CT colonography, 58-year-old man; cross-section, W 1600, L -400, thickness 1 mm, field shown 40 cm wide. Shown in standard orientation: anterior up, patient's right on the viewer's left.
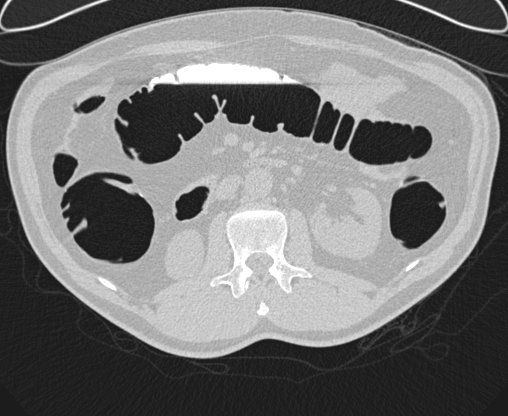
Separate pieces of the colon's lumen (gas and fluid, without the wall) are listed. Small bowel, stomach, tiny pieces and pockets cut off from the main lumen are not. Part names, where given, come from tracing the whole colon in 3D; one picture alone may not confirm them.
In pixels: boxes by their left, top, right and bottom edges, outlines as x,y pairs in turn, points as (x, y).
Position: prone (face down), as the fluid layers on the anterior side.
Level: about 8 cm above the top of the iliac crests. Colon lumen: 6 pieces.
1. Ascending colon, on the patient's right: (l=61, t=173, r=153, b=262); 5.0 cm wide; no fluid.
2. Transverse colon, across the midline: outline (209,63,269,68,311,89,319,102,309,134,288,132,282,121,273,131,261,130,253,125,253,114,246,123,232,122,223,112,227,99,223,98,220,105,213,93,210,97,217,109,213,118,205,122,194,111,201,128,187,140,178,132,180,144,172,156,145,162,132,146,126,148,132,157,127,154,115,124,116,119,125,127,129,124,118,113,119,104,123,100,131,104,130,97,136,92,140,94,142,88,150,93,154,87,147,86,155,77,187,65); 4.2 cm wide; about 20% fluid, tagged bright, near 600 HU, up to 21 mm deep, fluid at (l=147, t=63, r=298, b=89).
3. Transverse colon, on the patient's left: outline (326,102,331,105,334,111,337,110,339,115,328,142,315,141,313,138,315,128,323,106); 1.4 cm wide; gas-filled, no fluid.
4. Transverse colon, on the patient's left: outline (346,114,353,119,353,123,348,138,343,147,341,149,338,149,335,147,334,141,341,121,344,115); 1.0 cm wide; no fluid.
5. Transverse colon near the left colic (splenic) flexure, on the patient's left: (l=350, t=120, r=431, b=164); 3.2 cm wide; no fluid.
6. Descending colon, on the patient's left: (l=390, t=182, r=444, b=247); 3.9 cm wide; filled with gas.
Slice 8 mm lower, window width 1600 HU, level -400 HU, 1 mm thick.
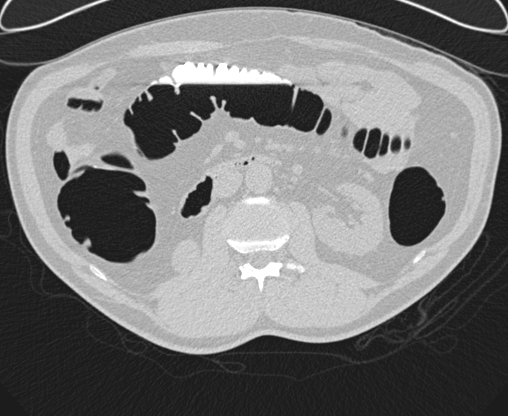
The open lumen of the colon shows in 8 places.
1. Ascending colon, on the patient's right: (l=58, t=167, r=155, b=261); 5.3 cm wide; gas only.
2. Cecum, on the patient's right: (l=102, t=155, r=131, b=167); 0.8 cm wide; filled with gas.
3. Transverse colon, across the midline: outline (187,61,226,63,271,72,292,82,292,110,299,89,318,96,322,107,313,127,305,131,287,123,261,124,253,116,232,116,225,109,227,101,222,98,219,107,217,98,211,94,208,98,214,109,207,118,189,111,200,121,199,128,185,138,172,128,176,138,173,150,150,158,125,123,126,111,132,115,132,105,137,98,140,102,144,93,150,102,151,83); 3.7 cm wide; about 20% fluid, contrast-tagged, about 560 HU, up to 20 mm deep, fluid at (l=151, t=61, r=292, b=86).
4. Transverse colon, on the patient's left: (l=317, t=110, r=330, b=133); 0.7 cm wide; gas-filled, no fluid.
5. Transverse colon, on the patient's left: (l=354, t=129, r=365, b=150); 0.8 cm wide; gas-filled, no fluid.
6. Transverse colon, on the patient's left: (l=365, t=129, r=380, b=157); 0.9 cm wide; filled with gas.
7. Transverse colon, on the patient's left: (l=380, t=136, r=388, b=154); 0.5 cm wide; filled with gas.
8. Descending colon, on the patient's left: (l=389, t=167, r=444, b=245); 4.1 cm wide; gas-filled, no fluid.
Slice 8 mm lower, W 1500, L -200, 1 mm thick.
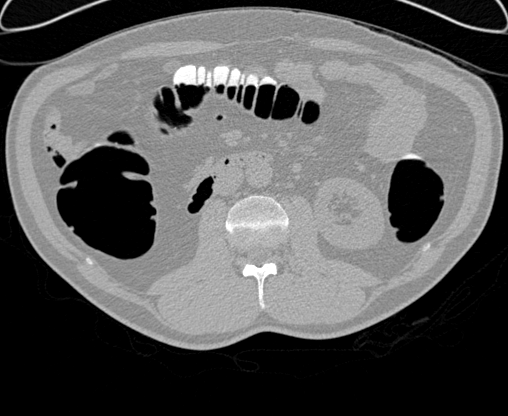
The open lumen of the colon shows in 7 places.
1. Stretch from the ascending colon to the cecum, on the patient's right: (l=57, t=147, r=155, b=258); 5.9 cm wide; filled with gas.
2. Cecum, on the patient's right: (l=108, t=132, r=132, b=143); 0.9 cm wide; no fluid.
3. Transverse colon, on the patient's right: outline (163,88,168,88,171,91,173,95,174,107,180,115,185,115,189,117,189,121,186,123,175,125,171,121,167,122,160,117,159,111,155,106,155,102,156,99,158,99,162,104,164,102,164,97,162,94); 1.4 cm wide; filled with gas.
4. Transverse colon, on the patient's right: (l=174, t=65, r=211, b=109); 2.5 cm wide; 60% of it is fluid, tagged (570 HU), up to 19 mm deep, fluid at (l=174, t=65, r=211, b=88).
5. Transverse colon, across the midline: outline (221,65,260,79,270,77,284,87,286,85,287,88,292,89,298,96,293,114,283,118,272,117,278,86,274,87,271,108,265,118,255,113,258,87,254,87,249,108,244,105,245,86,241,87,239,101,237,100,239,85,234,87,231,98,227,86,224,85,222,92,218,92,215,84,215,68); 1.7 cm wide; about 35% fluid, tagged bright, near 520 HU, up to 19 mm deep, fluid at (l=215, t=65, r=282, b=88).
6. Transverse colon, on the patient's left: (l=302, t=101, r=318, b=123); 1.2 cm wide; filled with gas.
7. Descending colon, on the patient's left: (l=388, t=154, r=442, b=241); 3.9 cm wide; a little fluid, tagged bright, near 390 HU, up to 5 mm deep, fluid at (l=400, t=154, r=421, b=160).